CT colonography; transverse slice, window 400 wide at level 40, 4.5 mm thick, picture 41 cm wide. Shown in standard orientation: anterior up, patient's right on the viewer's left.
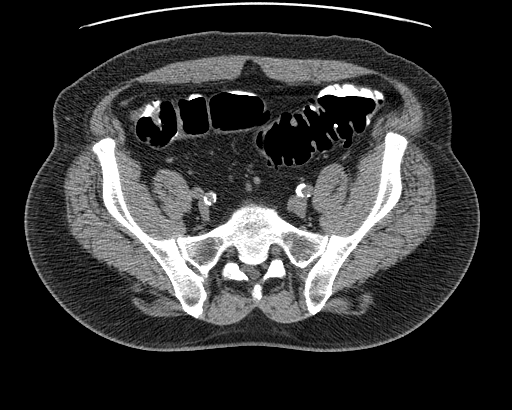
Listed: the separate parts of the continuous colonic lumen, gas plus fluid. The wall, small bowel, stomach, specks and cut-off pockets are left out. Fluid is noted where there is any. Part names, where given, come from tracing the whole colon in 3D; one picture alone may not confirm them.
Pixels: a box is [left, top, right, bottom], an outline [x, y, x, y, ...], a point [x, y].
Position: prone (lying on the front), as the fluid layers on the front side.
Level: about 5 cm below the iliac crests. 4 separate pieces of colon lumen.
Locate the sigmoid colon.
On the patient's right, outline [165, 104, 170, 105, 172, 109, 175, 132, 162, 144, 153, 142, 153, 137, 148, 133, 143, 134, 142, 138, 137, 130, 138, 123, 142, 118, 146, 108, 148, 107, 150, 108, 150, 115, 148, 118, 151, 124, 160, 133, 164, 131, 163, 129, 166, 122, 163, 121, 161, 117, 162, 107], 1.1 cm wide, fluid fills about 10%, contrast-tagged, about 690 HU, up to 9 mm deep, fluid at [142, 107, 150, 117]; on the patient's right, [181, 95, 207, 132], 1.9 cm wide, about 5% fluid, tagged (530 HU), up to 6 mm deep, fluid at [189, 95, 199, 101]; near the midline, [211, 91, 262, 128], 2.9 cm wide, fluid fills about 5%, tagged (600 HU), up to 4 mm deep, fluid at [230, 91, 246, 95]; on the patient's left, outline [335, 86, 375, 92, 376, 100, 372, 101, 372, 108, 366, 109, 362, 129, 358, 130, 355, 122, 348, 119, 350, 142, 345, 145, 347, 138, 341, 136, 339, 124, 334, 122, 331, 129, 335, 137, 328, 130, 323, 133, 328, 146, 319, 148, 313, 137, 309, 140, 312, 149, 302, 162, 298, 163, 292, 155, 288, 164, 283, 153, 279, 154, 280, 161, 275, 162, 266, 148, 267, 134, 274, 125, 279, 126, 282, 115, 287, 114, 290, 127, 296, 129, 300, 126, 296, 116, 300, 116, 311, 129, 306, 108, 320, 120, 327, 109, 319, 100, 319, 94], 2.7 cm wide, about 15% fluid, contrast-tagged, about 730 HU, up to 13 mm deep, fluid at [319, 86, 376, 101].